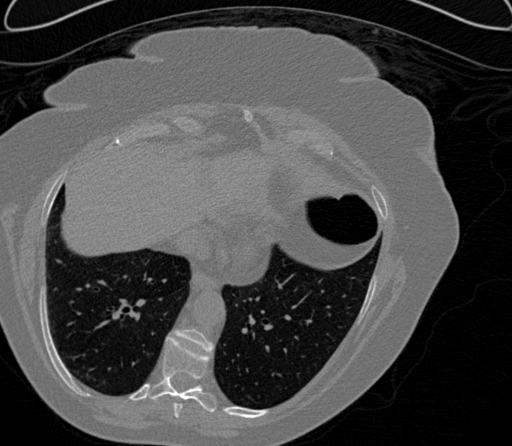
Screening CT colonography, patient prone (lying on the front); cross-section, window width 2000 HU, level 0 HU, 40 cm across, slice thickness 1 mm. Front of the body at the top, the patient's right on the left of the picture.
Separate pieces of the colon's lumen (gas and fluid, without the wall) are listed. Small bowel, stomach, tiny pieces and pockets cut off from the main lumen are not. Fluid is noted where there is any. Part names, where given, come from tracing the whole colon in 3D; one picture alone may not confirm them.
In pixels: boxes by their left, top, right and bottom edges, outlines as x,y pairs in turn, points as (x, y).
Height: about 20 cm above the top of the iliac crests. Colon lumen: one piece.
1. Colonic loop, on the patient's left: (l=308, t=195, r=376, b=243); 3.6 cm wide.
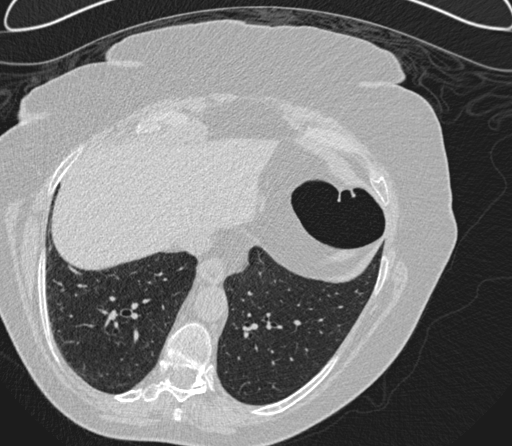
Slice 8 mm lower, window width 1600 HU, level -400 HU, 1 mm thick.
One piece of colon lumen.
1. Colonic loop, on the patient's left: (l=292, t=181, r=384, b=248); 3.9 cm wide.
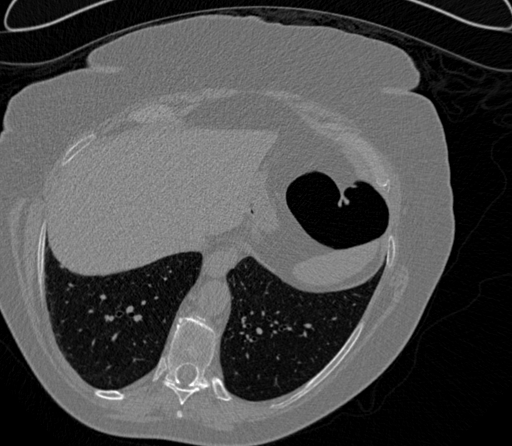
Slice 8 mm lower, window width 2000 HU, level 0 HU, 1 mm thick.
One piece of colon lumen.
1. Colonic loop, on the patient's left: (l=286, t=172, r=388, b=248); 3.8 cm wide.